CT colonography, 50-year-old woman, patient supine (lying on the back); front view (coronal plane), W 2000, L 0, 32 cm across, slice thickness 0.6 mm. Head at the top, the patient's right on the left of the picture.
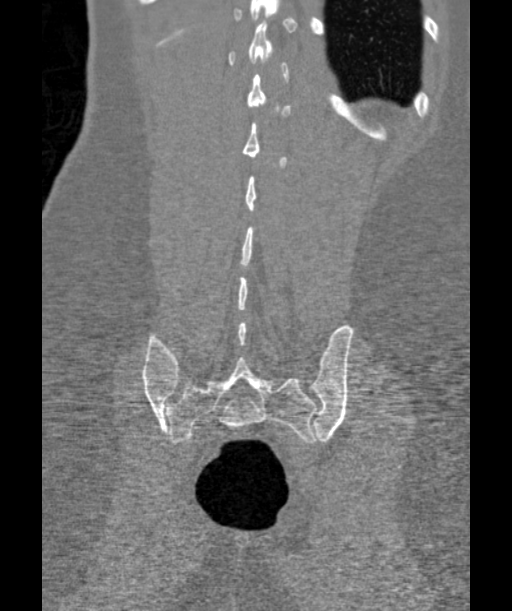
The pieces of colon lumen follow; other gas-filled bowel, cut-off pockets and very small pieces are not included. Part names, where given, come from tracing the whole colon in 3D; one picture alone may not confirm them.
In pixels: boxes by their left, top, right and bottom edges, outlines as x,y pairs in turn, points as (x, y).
One piece of colon lumen.
1. Rectum, near the midline: (l=196, t=441, r=287, b=528); 5.0 cm wide; gas-filled, no fluid.